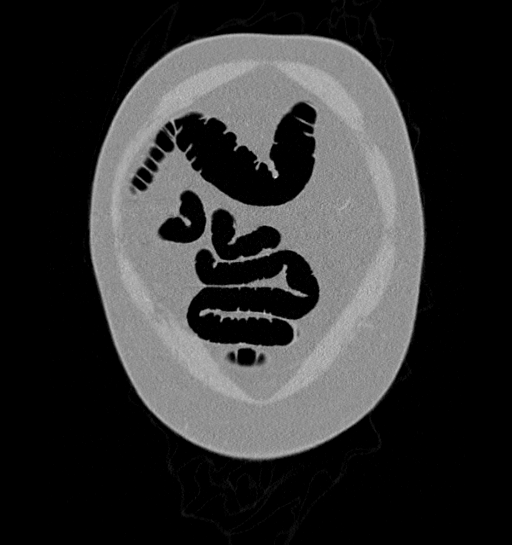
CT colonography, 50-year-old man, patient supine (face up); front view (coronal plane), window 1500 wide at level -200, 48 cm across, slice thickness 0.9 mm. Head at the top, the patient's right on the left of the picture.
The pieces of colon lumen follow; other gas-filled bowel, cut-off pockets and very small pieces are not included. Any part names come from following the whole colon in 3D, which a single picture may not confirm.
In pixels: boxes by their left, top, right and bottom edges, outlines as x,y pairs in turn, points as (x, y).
The open lumen of the colon shows in 7 places.
1. Transverse colon, on the patient's right: (l=133, t=177, r=146, b=189); 0.6 cm wide; filled with gas.
2. Transverse colon, on the patient's right: (l=137, t=168, r=151, b=182); 0.8 cm wide; gas only.
3. Transverse colon, on the patient's right: (l=146, t=159, r=156, b=170); 0.6 cm wide; no fluid.
4. Transverse colon, on the patient's right: (l=151, t=148, r=162, b=160); 0.9 cm wide; gas-filled, no fluid.
5. Transverse colon, on the patient's right: outline (160,131,165,132,170,141,172,142,173,147,168,151,164,150,156,142,156,138); 1.1 cm wide; no fluid.
6. Transverse colon, across the midline: outline (301,102,315,114,312,123,294,117,312,128,302,132,314,140,313,164,303,187,283,203,253,205,231,197,207,181,201,168,194,169,197,157,186,155,192,142,184,151,177,144,183,126,177,129,175,120,194,113,204,125,215,119,224,125,224,135,235,136,232,150,244,146,256,157,254,169,262,163,275,179,279,171,270,153,278,143,276,130); 4.0 cm wide; no fluid.
7. Sigmoid colon, near the midline: (l=238, t=349, r=254, b=364); 1.4 cm wide; gas-filled, no fluid.